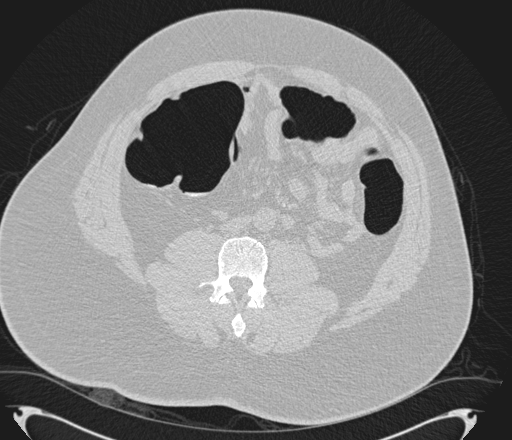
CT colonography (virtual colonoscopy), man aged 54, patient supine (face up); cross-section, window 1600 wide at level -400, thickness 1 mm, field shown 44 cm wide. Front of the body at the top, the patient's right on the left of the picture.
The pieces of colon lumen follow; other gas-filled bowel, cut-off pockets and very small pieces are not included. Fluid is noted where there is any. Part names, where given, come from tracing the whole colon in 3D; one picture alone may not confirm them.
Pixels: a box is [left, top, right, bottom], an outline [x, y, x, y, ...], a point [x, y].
Height: about 5 cm above the top of the iliac crests. Colon lumen: 3 pieces.
Ascending colon near the cecum, on the patient's right, at [126, 81, 243, 196]: 6.7 cm wide, under 5% fluid, about 180 HU, up to 4 mm deep, fluid at [186, 192, 204, 196]. Transverse colon, on the patient's left, at [280, 87, 354, 140]: 3.7 cm wide. Descending colon, on the patient's left, at [360, 159, 402, 233]: 3.2 cm wide.
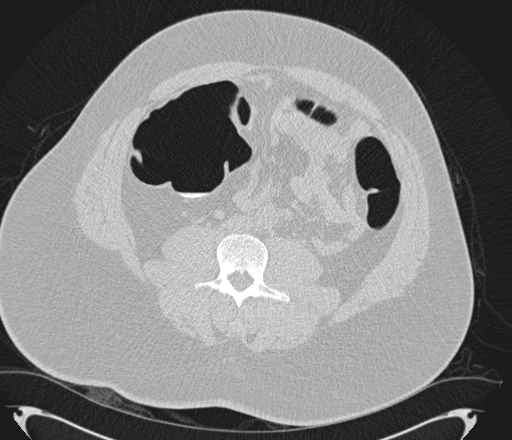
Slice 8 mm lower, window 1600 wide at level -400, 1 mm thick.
5 separate pieces of colon lumen.
Ascending colon near the cecum, on the patient's right, at [131, 81, 250, 197]: 7.2 cm wide, under 5% fluid, contrast-tagged, about 340 HU, up to 5 mm deep, fluid at [180, 192, 208, 197]. Cecum-ascending junction, near the midline, at [238, 98, 249, 124]: 1.0 cm wide. Transverse colon, on the patient's left, at [297, 101, 312, 113]: 0.8 cm wide. Transverse colon, on the patient's left, at outline [317, 108, 322, 108, 325, 112, 329, 112, 332, 114, 335, 118, 334, 120, 330, 123, 325, 123, 321, 122, 321, 120, 319, 120, 318, 117, 316, 119, 313, 117, 312, 115]: 1.0 cm wide. Descending colon, on the patient's left, at [356, 137, 399, 227]: 3.1 cm wide.
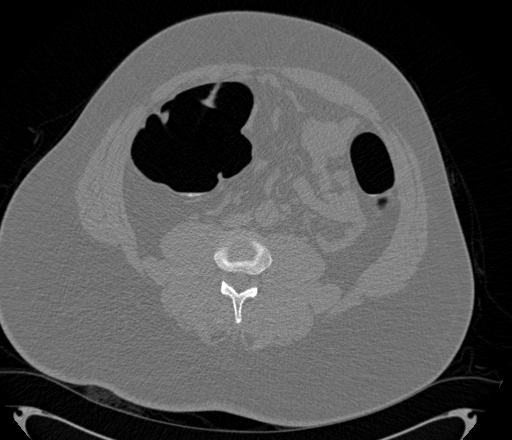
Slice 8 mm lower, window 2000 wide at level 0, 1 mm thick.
Colon lumen: 2 pieces.
Ascending colon near the cecum, on the patient's right, at [131, 82, 252, 197]: 6.2 cm wide, a little fluid, about 150 HU, up to 6 mm deep, fluid at [180, 191, 207, 197]. Descending colon, on the patient's left, at [351, 133, 393, 193]: 3.1 cm wide.